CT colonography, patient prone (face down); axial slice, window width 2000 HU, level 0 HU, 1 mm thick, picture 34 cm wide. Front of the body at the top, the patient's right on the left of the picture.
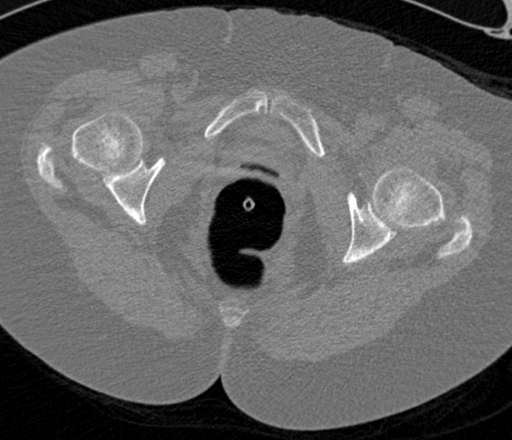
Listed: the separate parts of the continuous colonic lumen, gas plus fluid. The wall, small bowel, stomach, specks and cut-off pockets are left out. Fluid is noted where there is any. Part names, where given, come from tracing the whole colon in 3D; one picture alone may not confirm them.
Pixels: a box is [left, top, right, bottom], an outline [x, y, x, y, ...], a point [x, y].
Level: about 15 cm below the iliac crests. One piece of colon lumen.
1. Rectum, near the midline: [209, 180, 284, 285]; 4.4 cm wide.